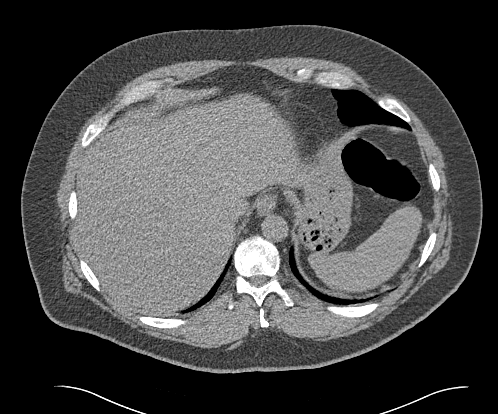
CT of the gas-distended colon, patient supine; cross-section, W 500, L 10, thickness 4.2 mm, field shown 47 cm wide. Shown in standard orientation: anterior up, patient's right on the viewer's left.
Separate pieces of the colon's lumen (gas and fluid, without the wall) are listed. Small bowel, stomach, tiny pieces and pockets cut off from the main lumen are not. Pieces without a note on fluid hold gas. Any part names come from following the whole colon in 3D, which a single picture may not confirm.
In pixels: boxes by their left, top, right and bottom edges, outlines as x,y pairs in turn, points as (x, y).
The slice lies about 19 cm above the top of the iliac crests. Colon lumen: one piece.
Colon, on the patient's left, at outline (359,139,377,150,388,162,403,168,418,185,417,192,407,199,388,196,371,185,355,180,347,171,342,155,347,145): 3.5 cm wide.